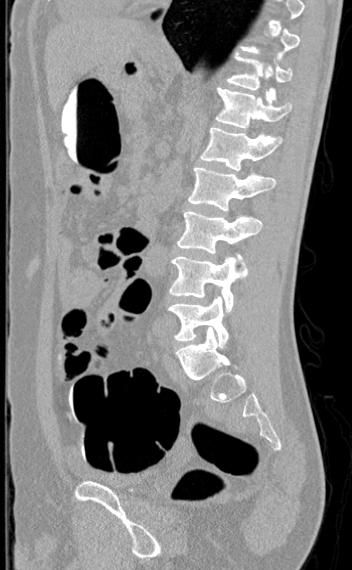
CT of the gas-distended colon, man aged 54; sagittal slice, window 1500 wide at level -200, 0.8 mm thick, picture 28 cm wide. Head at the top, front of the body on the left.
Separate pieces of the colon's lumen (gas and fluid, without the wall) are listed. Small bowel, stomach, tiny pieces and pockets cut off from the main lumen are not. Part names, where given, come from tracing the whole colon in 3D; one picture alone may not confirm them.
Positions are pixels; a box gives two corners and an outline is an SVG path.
Patient prone (lying on the front): fluid settles along the anterior wall.
The plane lies 2 cm left of the midline. 5 separate pieces of colon lumen.
1. Colon: x1=62 y1=79 x2=120 y2=172; 4.3 cm wide; 20% of it is fluid, tagged (700 HU), up to 13 mm deep, fluid at x1=62 y1=86 x2=78 y2=162.
2. Colon: x1=69 y1=368 x2=179 y2=472; 5.1 cm wide; a little fluid, tagged bright, near 650 HU, up to 4 mm deep, fluid at x1=69 y1=392 x2=73 y2=408.
3. Colon: x1=120 y1=278 x2=150 y2=312; 2.0 cm wide; gas-filled, no fluid.
4. Rectum: x1=172 y1=470 x2=222 y2=499; 2.2 cm wide; filled with gas.
5. Colon: outline M198 424L238 439L254 448L257 453V463L252 471L245 474H232L207 461L199 453L192 438V431Z; 2.7 cm wide; no fluid.